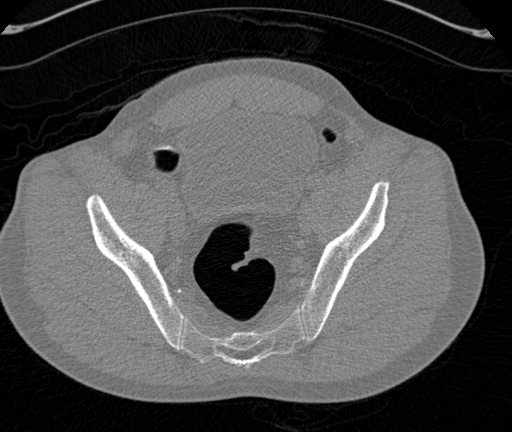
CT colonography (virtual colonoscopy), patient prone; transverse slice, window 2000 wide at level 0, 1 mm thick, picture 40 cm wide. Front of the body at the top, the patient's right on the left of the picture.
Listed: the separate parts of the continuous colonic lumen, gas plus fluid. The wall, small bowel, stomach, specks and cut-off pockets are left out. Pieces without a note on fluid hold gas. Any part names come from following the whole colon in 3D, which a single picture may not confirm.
Pixels: a box is [left, top, right, bottom], an outline [x, y, x, y, ...], a point [x, y].
The slice lies about 10 cm below the top of the iliac crests. Colon lumen: 2 pieces.
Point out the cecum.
On the patient's right, [156, 147, 177, 170], 1.3 cm wide, fluid fills about 10%, tagged (460 HU), up to 4 mm deep, fluid at [163, 147, 172, 151].
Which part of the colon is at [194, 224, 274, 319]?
Sigmoid colon near the rectum, 3.6 cm wide.